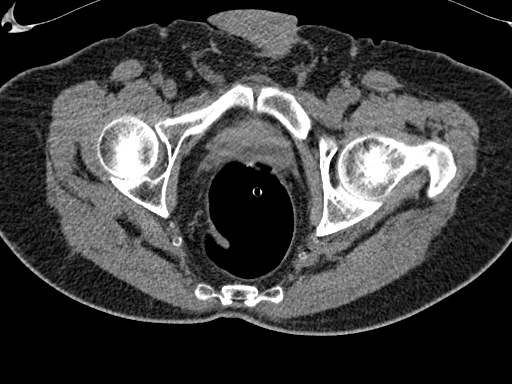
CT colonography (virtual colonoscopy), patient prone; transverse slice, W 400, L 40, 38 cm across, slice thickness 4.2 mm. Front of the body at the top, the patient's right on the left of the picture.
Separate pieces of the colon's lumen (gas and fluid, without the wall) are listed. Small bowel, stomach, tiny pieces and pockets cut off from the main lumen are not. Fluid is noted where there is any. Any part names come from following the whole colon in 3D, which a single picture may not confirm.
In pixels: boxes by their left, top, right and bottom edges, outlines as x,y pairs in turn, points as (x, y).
Height: about 14 cm below the iliac crests. The open lumen of the colon shows in one place.
1. Rectum, near the midline: (l=211, t=166, r=292, b=276); 5.3 cm wide.